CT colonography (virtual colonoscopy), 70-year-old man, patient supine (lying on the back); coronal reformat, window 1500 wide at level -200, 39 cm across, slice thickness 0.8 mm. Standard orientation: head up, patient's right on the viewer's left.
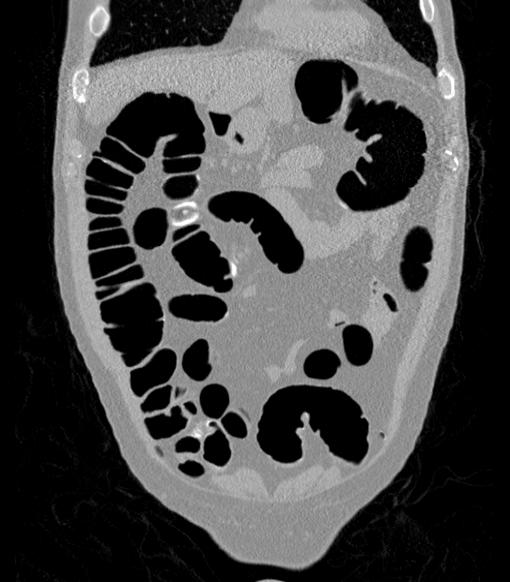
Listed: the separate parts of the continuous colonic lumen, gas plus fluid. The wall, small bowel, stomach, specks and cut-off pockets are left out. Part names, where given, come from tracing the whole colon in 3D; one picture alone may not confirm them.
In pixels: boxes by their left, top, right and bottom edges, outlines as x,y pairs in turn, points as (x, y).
18 separate pieces of colon lumen.
1. Ascending colon near the hepatic flexure, on the patient's right: outline (94,158,106,163,112,169,132,177,131,184,128,187,113,184,106,185,109,188,126,192,124,199,120,200,109,195,87,192,85,189,86,181,96,181,92,176,87,174,87,167); 1.6 cm wide; filled with gas.
2. Ascending colon, on the patient's right: (l=87, t=198, r=121, b=213); 1.0 cm wide; filled with gas.
3. Ascending colon near the cecum, on the patient's right: (l=88, t=228, r=128, b=248); 1.2 cm wide; no fluid.
4. Cecum-ascending junction, on the patient's right: (l=89, t=247, r=134, b=277); 1.8 cm wide; gas only.
5. Ascending colon, on the patient's right: (l=90, t=217, r=120, b=230); 0.8 cm wide; no fluid.
6. Hepatic flexure running into the ascending colon, on the patient's right: outline (105,137,108,137,110,140,118,143,125,150,139,158,144,163,143,169,135,173,115,160,93,154,95,152,101,152,101,142); 1.4 cm wide; filled with gas.
7. Cecum near the ascending colon, on the patient's right: outline (138,265,142,272,141,277,114,284,98,285,96,283,101,279,116,275,131,267); 0.9 cm wide; no fluid.
8. Cecum, on the patient's right: (l=96, t=287, r=117, b=298); 0.5 cm wide; gas only.
9. Cecum, on the patient's right: (l=101, t=283, r=162, b=365); 3.2 cm wide; no fluid.
10. Hepatic flexure, on the patient's right: (l=106, t=92, r=204, b=156); 3.5 cm wide; no fluid.
11. Transverse colon near the hepatic flexure, on the patient's right: (l=163, t=157, r=200, b=172); 1.1 cm wide; filled with gas.
12. Transverse colon near the hepatic flexure, on the patient's right: (l=164, t=175, r=196, b=197); 1.7 cm wide; a trace of fluid.
13. Transverse colon, on the patient's right: outline (200,232,208,235,208,239,219,250,218,255,226,259,228,272,222,278,231,280,231,286,227,291,218,292,213,285,207,285,189,276,172,252,175,246); 3.0 cm wide; filled with gas.
14. Transverse colon, on the patient's right: (l=173, t=225, r=198, b=240); 0.6 cm wide; gas, with bright residue at its wall.
15. Sigmoid colon, on the patient's left: (l=257, t=386, r=367, b=462); 3.4 cm wide; gas-filled, no fluid.
16. Transverse colon, on the patient's left: (l=295, t=60, r=357, b=122); 3.5 cm wide; filled with gas.
17. Transverse colon, on the patient's left: outline (357,98,366,106,370,101,376,105,389,101,395,110,399,106,405,109,419,119,426,146,420,154,422,173,407,187,402,199,363,210,352,209,337,191,343,175,351,171,366,186,367,181,356,168,357,162,361,157,368,163,373,161,366,149,383,135,375,132,363,140,356,134,358,127,345,128,353,99); 3.8 cm wide; filled with gas.
18. Descending colon, on the patient's left: (l=401, t=227, r=431, b=289); 2.0 cm wide; no fluid.